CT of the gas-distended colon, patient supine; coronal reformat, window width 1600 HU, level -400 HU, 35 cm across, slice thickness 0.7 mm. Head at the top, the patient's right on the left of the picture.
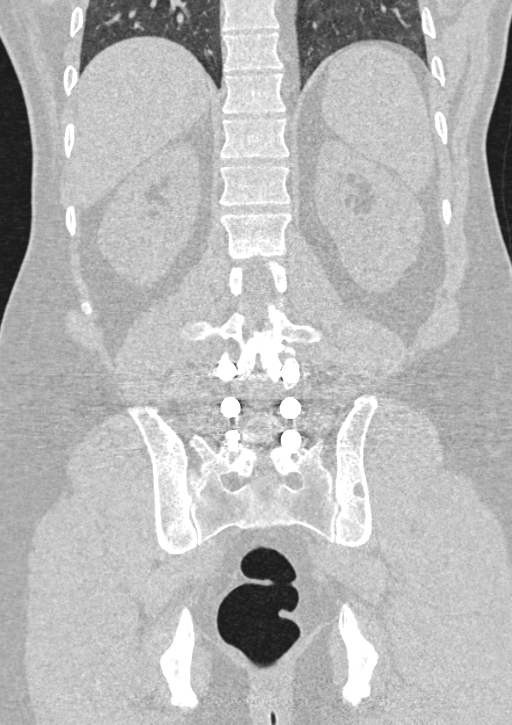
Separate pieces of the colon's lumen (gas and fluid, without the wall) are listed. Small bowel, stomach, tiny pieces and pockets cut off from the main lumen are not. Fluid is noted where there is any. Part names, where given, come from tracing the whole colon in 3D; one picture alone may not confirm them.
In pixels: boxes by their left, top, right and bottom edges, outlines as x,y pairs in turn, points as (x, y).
One piece of colon lumen.
Rectum near the sigmoid colon, near the midline, at (l=218, t=548, r=299, b=665): 4.1 cm wide.